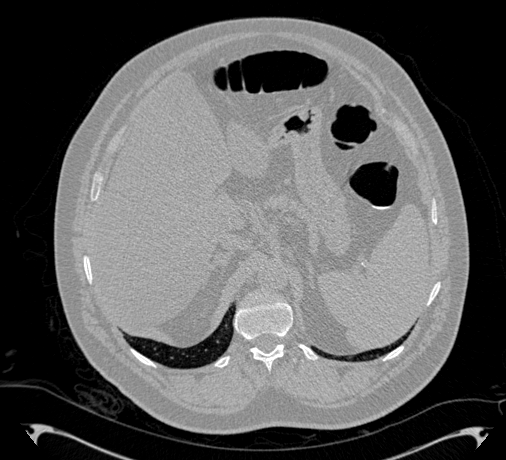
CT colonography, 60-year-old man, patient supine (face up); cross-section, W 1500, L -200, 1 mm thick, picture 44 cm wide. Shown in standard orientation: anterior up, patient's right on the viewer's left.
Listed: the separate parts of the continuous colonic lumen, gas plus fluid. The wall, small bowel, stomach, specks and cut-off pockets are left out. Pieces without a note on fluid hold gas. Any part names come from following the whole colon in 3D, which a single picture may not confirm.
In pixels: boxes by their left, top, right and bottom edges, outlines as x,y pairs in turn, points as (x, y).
The slice lies about 13 cm above the iliac crests. Colon lumen: 4 pieces.
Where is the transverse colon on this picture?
On the patient's right, (l=215, t=68, r=226, b=89), 1.0 cm wide; across the midline, (l=228, t=51, r=327, b=92), 3.4 cm wide.
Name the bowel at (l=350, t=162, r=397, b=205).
Descending colon near the splenic flexure, 3.0 cm wide, gas-filled; some tagged residue lies along the wall.
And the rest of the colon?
Splenic flexure, on the patient's left, (l=331, t=105, r=375, b=142), 3.0 cm wide.
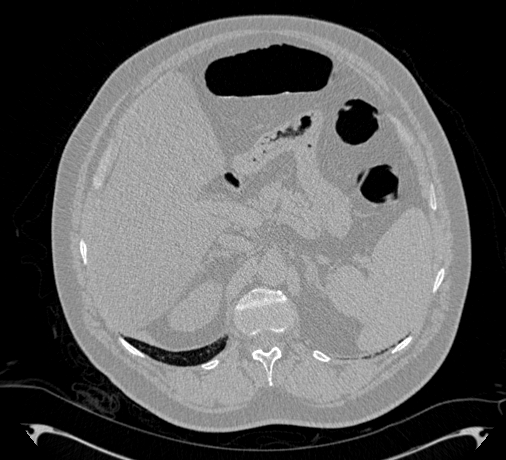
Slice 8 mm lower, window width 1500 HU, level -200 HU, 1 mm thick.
Colon lumen: 3 pieces.
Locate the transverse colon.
Across the midline, (l=205, t=44, r=331, b=95), 3.9 cm wide; on the patient's left, (l=336, t=100, r=377, b=143), 3.0 cm wide.
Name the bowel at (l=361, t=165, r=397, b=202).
Descending colon near the splenic flexure, 2.3 cm wide.
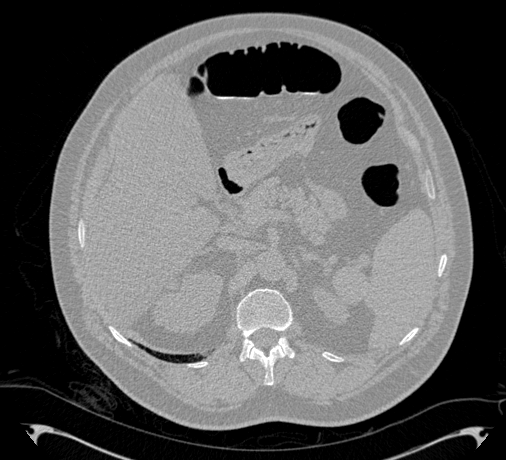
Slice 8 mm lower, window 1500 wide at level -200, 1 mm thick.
The open lumen of the colon shows in 4 places.
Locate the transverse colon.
On the patient's right, (l=190, t=78, r=202, b=92), 1.0 cm wide; across the midline, (l=198, t=42, r=340, b=96), 3.7 cm wide, gas-filled; some tagged residue lies along the wall; on the patient's left, (l=338, t=98, r=384, b=143), 3.3 cm wide.
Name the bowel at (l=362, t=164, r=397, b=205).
Descending colon near the splenic flexure, 2.9 cm wide.